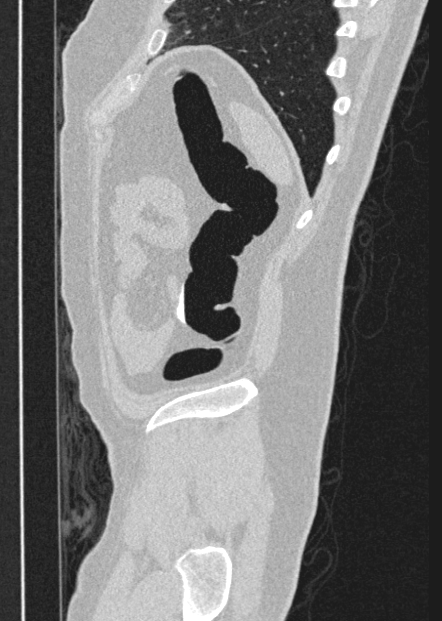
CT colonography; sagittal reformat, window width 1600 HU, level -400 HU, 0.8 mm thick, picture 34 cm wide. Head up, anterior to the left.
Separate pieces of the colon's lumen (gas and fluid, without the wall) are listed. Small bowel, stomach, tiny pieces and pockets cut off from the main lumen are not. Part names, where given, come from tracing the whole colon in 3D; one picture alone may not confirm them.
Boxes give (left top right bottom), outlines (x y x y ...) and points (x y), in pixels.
Patient prone: fluid settles along the front wall.
The plane lies 14 cm left of the midline. Colon lumen: 2 pieces.
1. Junction of the sigmoid and descending colon: (164 348 221 379); 2.0 cm wide; gas only.
2. Descending colon near the splenic flexure: outline (187 73 196 75 205 85 221 127 221 141 230 143 245 157 245 169 258 171 271 182 276 195 277 209 266 228 258 235 253 234 237 255 229 255 237 267 231 297 212 308 233 308 239 326 218 340 177 316 181 287 193 272 193 242 215 211 233 210 208 193 191 162 173 91 176 82); 3.7 cm wide; a little fluid, contrast-tagged, about 720 HU, up to 8 mm deep, fluid at (177 292 186 322).